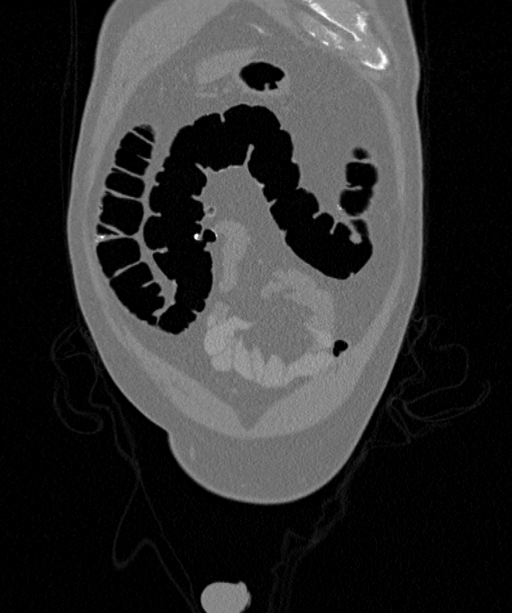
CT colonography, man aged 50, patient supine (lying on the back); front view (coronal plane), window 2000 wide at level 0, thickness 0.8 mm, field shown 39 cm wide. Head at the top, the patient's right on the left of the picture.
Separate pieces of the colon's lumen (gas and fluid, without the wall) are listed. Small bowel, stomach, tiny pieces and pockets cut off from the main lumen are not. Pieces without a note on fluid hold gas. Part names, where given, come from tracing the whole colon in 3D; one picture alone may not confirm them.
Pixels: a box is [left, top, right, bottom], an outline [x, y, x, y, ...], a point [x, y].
Colon lumen: 9 pieces.
1. Transverse colon, on the patient's right: [97, 238, 139, 277]; 2.2 cm wide.
2. Transverse colon, on the patient's right: [98, 224, 116, 234]; 0.6 cm wide.
3. Transverse colon near the hepatic flexure, on the patient's right: [100, 192, 142, 234]; 2.3 cm wide.
4. Transverse colon running into the hepatic flexure, on the patient's right: outline [112, 168, 118, 169, 119, 171, 126, 173, 127, 175, 136, 177, 137, 179, 141, 180, 143, 188, 140, 196, 136, 197, 127, 195, 126, 193, 122, 193, 116, 191, 115, 189, 107, 187, 106, 180, 108, 176, 111, 173, 116, 172, 112, 170]; 1.5 cm wide.
5. Transverse colon, on the patient's right: outline [140, 263, 147, 265, 152, 277, 140, 286, 146, 287, 154, 282, 160, 289, 156, 296, 163, 298, 162, 306, 151, 312, 151, 315, 156, 318, 153, 325, 146, 319, 139, 318, 124, 305, 110, 284, 112, 278]; 2.1 cm wide.
6. Hepatic flexure, on the patient's right: [116, 133, 151, 174]; 1.6 cm wide.
7. Hepatic flexure, on the patient's right: [134, 127, 152, 141]; 0.6 cm wide.
8. Transverse colon, across the midline: outline [242, 104, 269, 110, 278, 129, 289, 135, 290, 162, 298, 171, 295, 188, 317, 203, 311, 217, 328, 214, 333, 222, 328, 233, 343, 224, 353, 244, 363, 241, 354, 223, 361, 221, 371, 252, 344, 279, 297, 255, 271, 213, 277, 198, 268, 201, 265, 184, 249, 170, 253, 143, 241, 164, 214, 170, 195, 162, 205, 183, 199, 195, 189, 197, 201, 203, 203, 213, 192, 237, 201, 242, 205, 230, 214, 234, 202, 248, 209, 253, 211, 284, 202, 309, 190, 310, 194, 319, 178, 332, 167, 331, 158, 323, 175, 304, 178, 284, 153, 256, 168, 248, 151, 248, 144, 238, 148, 219, 162, 216, 151, 209, 150, 193, 160, 184, 156, 176, 165, 170, 183, 127, 215, 113, 224, 122, 224, 113]; 3.6 cm wide; gas-filled; some tagged residue lies along the wall.
9. Transverse colon, on the patient's left: [341, 163, 375, 214]; 1.6 cm wide.